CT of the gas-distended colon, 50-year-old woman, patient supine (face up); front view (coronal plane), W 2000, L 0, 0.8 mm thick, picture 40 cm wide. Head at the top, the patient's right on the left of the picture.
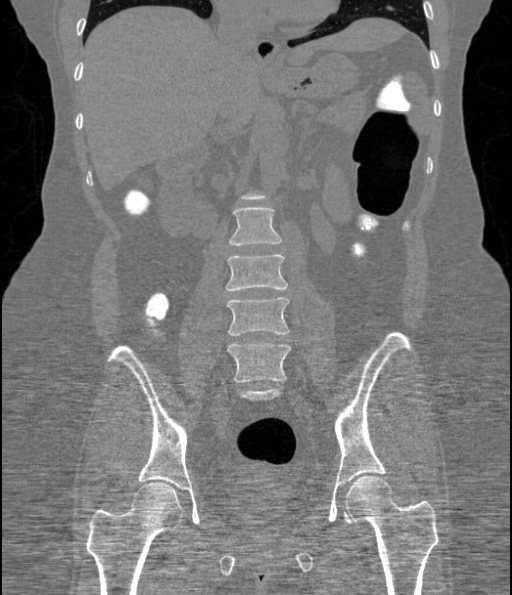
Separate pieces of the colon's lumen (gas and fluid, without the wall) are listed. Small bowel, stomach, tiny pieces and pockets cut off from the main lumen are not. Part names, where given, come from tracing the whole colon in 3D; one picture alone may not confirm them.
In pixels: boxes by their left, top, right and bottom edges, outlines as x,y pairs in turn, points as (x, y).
The open lumen of the colon shows in 4 places.
Ascending colon near the hepatic flexure, on the patient's right, at (l=124, t=189, r=149, b=214): 1.8 cm wide, filled with fluid, tagged (1100 HU). Rectosigmoid region, near the midline, at (l=238, t=418, r=295, b=463): 3.3 cm wide, gas-filled, no fluid. Descending colon, on the patient's left, at (l=353, t=112, r=417, b=214): 4.6 cm wide, gas-filled, no fluid. Descending colon running into the splenic flexure, on the patient's left, at (l=376, t=75, r=411, b=111): 2.1 cm wide, fluid-filled, almost no gas, tagged (1250 HU).